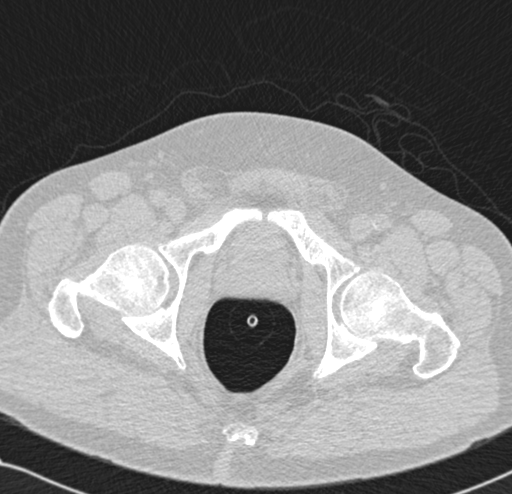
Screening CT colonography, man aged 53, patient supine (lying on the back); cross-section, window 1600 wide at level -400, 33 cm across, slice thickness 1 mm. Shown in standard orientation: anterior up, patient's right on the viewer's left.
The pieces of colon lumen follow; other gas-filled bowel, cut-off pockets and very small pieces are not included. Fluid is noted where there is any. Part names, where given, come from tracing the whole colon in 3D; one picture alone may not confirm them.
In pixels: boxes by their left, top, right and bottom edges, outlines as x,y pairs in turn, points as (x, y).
Height: about 15 cm below the iliac crests. The open lumen of the colon shows in one place.
1. Rectum, near the midline: (l=204, t=299, r=294, b=391); 5.4 cm wide.